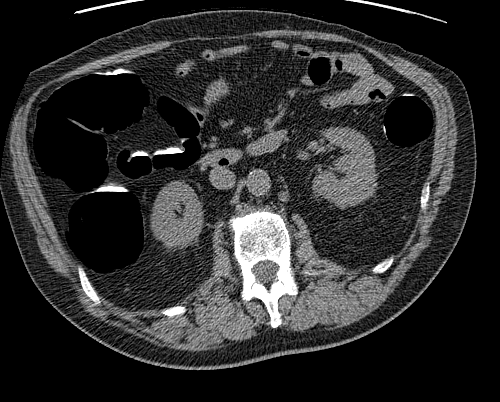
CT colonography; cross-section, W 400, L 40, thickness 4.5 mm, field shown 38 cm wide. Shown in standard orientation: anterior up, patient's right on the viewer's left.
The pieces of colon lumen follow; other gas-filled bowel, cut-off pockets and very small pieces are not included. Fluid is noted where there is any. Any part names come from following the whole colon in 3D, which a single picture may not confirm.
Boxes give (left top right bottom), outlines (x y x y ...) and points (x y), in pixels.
Patient prone (face down): fluid settles along the anterior wall.
The slice lies about 7 cm above the iliac crests. Colon lumen: 4 pieces.
Transverse colon, on the patient's right, at (35 111 106 188): 4.0 cm wide. Transverse colon, on the patient's right, at outline (117 70 134 76 144 92 139 116 136 119 132 117 129 124 126 121 123 128 117 126 114 131 107 131 104 124 94 128 62 111 42 105 55 92 74 81): 4.1 cm wide, a little fluid, contrast-tagged, about 480 HU, up to 6 mm deep, fluid at (100 70 128 77). Ascending colon, on the patient's right, at (70 186 142 270): 4.4 cm wide, about 5% fluid, contrast-tagged, about 1060 HU, up to 5 mm deep, fluid at (97 186 126 192). Descending colon, on the patient's left, at (385 98 431 144): 3.4 cm wide.